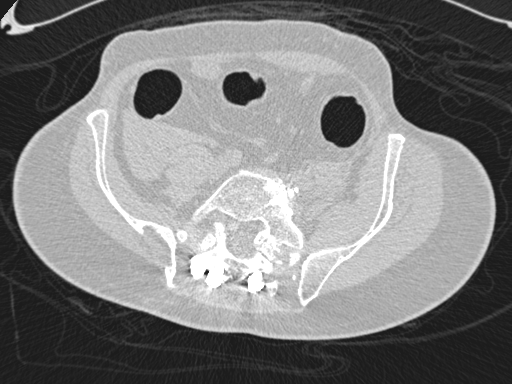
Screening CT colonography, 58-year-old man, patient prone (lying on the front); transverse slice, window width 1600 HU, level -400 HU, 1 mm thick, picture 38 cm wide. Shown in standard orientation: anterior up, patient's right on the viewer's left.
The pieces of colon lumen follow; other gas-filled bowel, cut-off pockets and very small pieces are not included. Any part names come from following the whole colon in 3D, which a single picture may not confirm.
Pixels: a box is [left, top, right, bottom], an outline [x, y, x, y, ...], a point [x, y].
Height: about 5 cm below the iliac crests. 3 separate pieces of colon lumen.
Sigmoid colon, on the patient's right, at [134, 70, 180, 117]: 3.0 cm wide, no fluid. Sigmoid colon, near the midline, at [223, 72, 264, 104]: 2.3 cm wide, filled with gas. Sigmoid-descending junction, on the patient's left, at [321, 97, 364, 146]: 3.1 cm wide, gas-filled, no fluid.
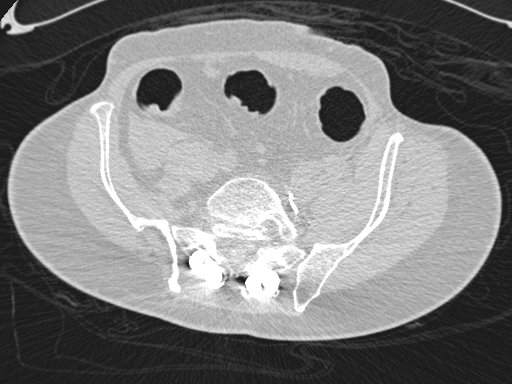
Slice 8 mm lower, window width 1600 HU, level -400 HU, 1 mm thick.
The open lumen of the colon shows in 3 places.
Sigmoid colon, on the patient's right, at [137, 69, 180, 109]: 2.5 cm wide, gas-filled, no fluid. Sigmoid colon, near the midline, at [225, 71, 275, 112]: 2.3 cm wide, no fluid. Sigmoid-descending junction, on the patient's left, at [319, 87, 364, 140]: 3.1 cm wide, gas-filled, no fluid.
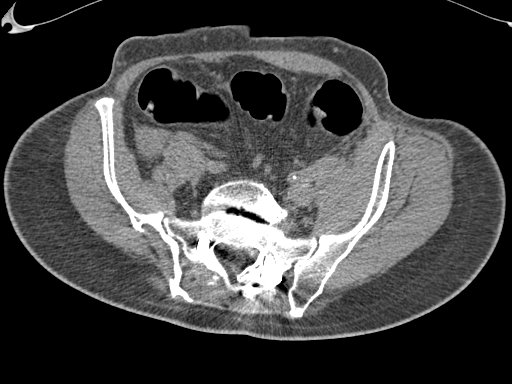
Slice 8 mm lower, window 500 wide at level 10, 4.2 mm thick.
The open lumen of the colon shows in 3 places.
Sigmoid colon, on the patient's right, at outline [157, 70, 166, 70, 175, 86, 181, 84, 192, 86, 195, 106, 202, 97, 215, 100, 219, 106, 219, 113, 215, 116, 197, 118, 192, 116, 173, 120, 157, 118, 156, 101, 149, 97, 143, 108, 139, 100, 145, 79, 151, 72]: 2.5 cm wide, no fluid. Sigmoid colon, near the midline, at [233, 73, 284, 118]: 2.8 cm wide, no fluid. Sigmoid-descending junction, on the patient's left, at [315, 81, 361, 132]: 2.4 cm wide, filled with gas.